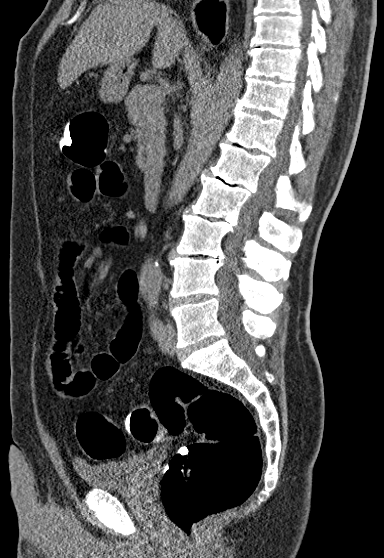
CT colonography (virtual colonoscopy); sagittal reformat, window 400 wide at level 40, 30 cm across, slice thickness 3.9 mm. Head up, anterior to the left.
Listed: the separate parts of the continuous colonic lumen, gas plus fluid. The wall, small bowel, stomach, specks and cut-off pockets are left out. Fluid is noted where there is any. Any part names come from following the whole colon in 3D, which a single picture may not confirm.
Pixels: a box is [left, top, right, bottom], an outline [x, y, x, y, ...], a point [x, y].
Position: prone (lying on the front), as the fluid layers on the front side.
The plane lies in the midline. The open lumen of the colon shows in 5 places.
1. Transverse colon: [60, 114, 107, 165]; 3.2 cm wide; fluid fills about 10%, tagged (1260 HU), up to 10 mm deep, fluid at [60, 124, 72, 145].
2. Sigmoid colon: [77, 414, 123, 457]; 2.5 cm wide.
3. Sigmoid colon: [126, 410, 156, 440]; 1.7 cm wide; 10% of it is fluid, contrast-tagged, about 800 HU, up to 5 mm deep, fluid at [126, 415, 131, 428].
4. Sigmoid colon near the rectum: outline [166, 368, 187, 376, 203, 388, 188, 400, 183, 399, 179, 394, 172, 397, 173, 402, 180, 407, 183, 418, 182, 428, 173, 433, 161, 421, 150, 395, 153, 378, 157, 372]; 2.3 cm wide.
5. Rectum near the sigmoid colon: outline [211, 391, 232, 397, 251, 418, 255, 430, 249, 437, 256, 438, 258, 443, 259, 477, 240, 503, 196, 517, 181, 527, 165, 507, 164, 470, 177, 455, 184, 458, 178, 470, 191, 510, 190, 480, 194, 468, 190, 467, 188, 446, 225, 441, 197, 431, 189, 416, 190, 406]; 4.9 cm wide; gas, with bright residue at its wall.